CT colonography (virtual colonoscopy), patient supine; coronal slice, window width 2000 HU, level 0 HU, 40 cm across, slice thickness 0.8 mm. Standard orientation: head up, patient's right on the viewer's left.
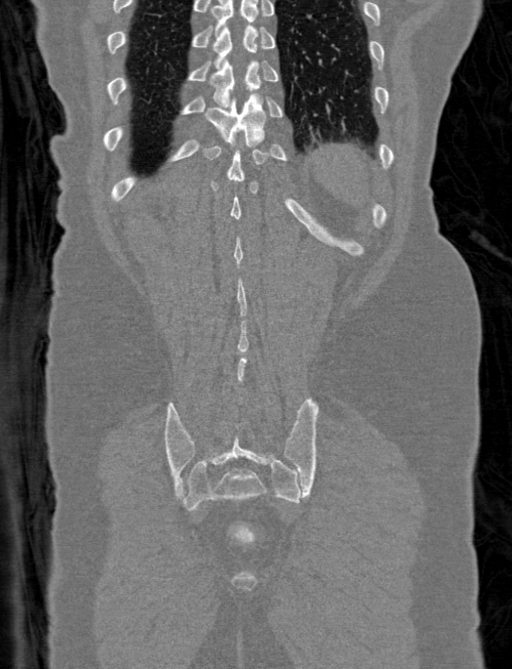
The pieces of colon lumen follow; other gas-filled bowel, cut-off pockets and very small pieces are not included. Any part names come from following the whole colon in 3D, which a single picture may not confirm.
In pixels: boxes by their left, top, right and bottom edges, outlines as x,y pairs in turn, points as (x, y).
Colon lumen: one piece.
| Part | Side | Place | Width | Content |
| --- | --- | --- | --- | --- |
| rectosigmoid region | near the midline | (l=225, t=521, r=265, b=542) | 1.7 cm | filled with fluid, tagged (240 HU) |